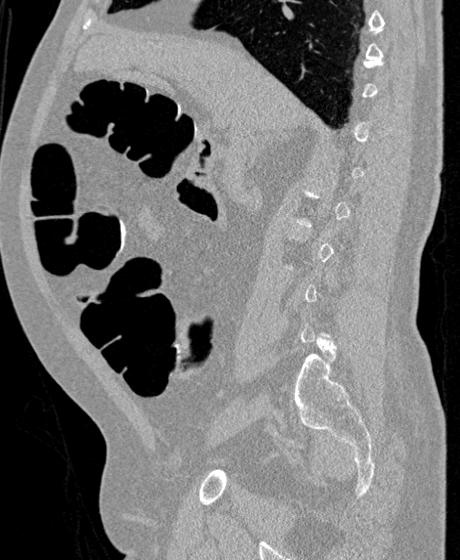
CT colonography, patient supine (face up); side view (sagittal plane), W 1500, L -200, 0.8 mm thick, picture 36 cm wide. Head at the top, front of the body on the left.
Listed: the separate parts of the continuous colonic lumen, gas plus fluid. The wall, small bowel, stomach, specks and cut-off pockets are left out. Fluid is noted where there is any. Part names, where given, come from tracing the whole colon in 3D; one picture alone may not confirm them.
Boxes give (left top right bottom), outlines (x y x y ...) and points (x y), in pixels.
The plane lies 3 cm right of the midline. Colon lumen: 5 pieces.
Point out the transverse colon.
(31 144 75 215), 3.4 cm wide; (35 212 125 274), 3.4 cm wide, a little fluid, tagged (750 HU), up to 5 mm deep, fluid at (119 221 125 247).
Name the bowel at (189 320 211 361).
Sigmoid colon, 1.4 cm wide.
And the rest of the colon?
Hepatic flexure running into the ascending colon, outline (100 80 117 82 122 91 124 83 143 88 145 103 155 94 165 96 176 105 175 122 183 114 198 128 196 136 174 156 162 176 148 175 139 165 150 159 151 153 133 160 127 156 129 144 122 153 110 144 114 122 107 124 101 136 76 131 68 124 72 104 78 102 83 106 80 93), 4.0 cm wide, under 5% fluid, tagged (300 HU), up to 5 mm deep, fluid at (193 125 198 137).
Cecum near the ascending colon, outline (134 258 150 259 160 268 158 286 135 296 161 294 174 313 174 339 170 344 175 348 174 366 164 388 156 395 136 393 123 376 128 368 115 371 102 354 121 334 98 348 80 325 83 311 90 303 102 302 98 297 106 291 111 277), 4.2 cm wide, gas, with bright residue at its wall.